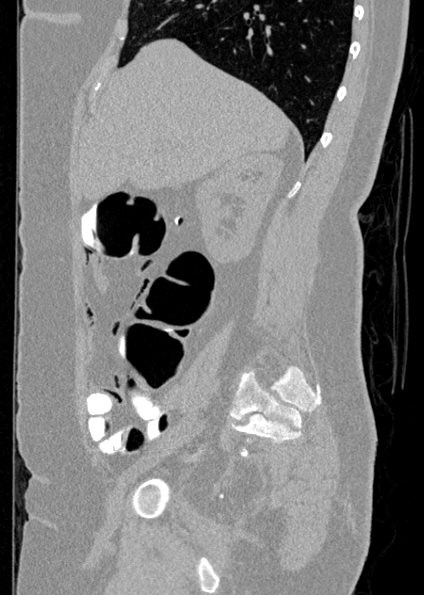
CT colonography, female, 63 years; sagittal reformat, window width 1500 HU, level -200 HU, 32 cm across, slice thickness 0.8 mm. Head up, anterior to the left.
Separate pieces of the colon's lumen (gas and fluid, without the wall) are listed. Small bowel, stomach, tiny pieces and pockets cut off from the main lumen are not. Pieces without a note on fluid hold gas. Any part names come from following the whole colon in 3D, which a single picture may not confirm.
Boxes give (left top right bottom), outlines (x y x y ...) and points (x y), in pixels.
The fluid lies against the anterior wall of the bowel, so the patient is prone (lying on the front).
The plane lies 6 cm right of the midline. The open lumen of the colon shows in 3 places.
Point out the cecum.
(120 324 182 387), 3.5 cm wide, about 5% fluid, contrast-tagged, about 540 HU, up to 5 mm deep, fluid at (120 335 126 358); cecum near the ascending colon, outline (186 252 202 255 213 273 209 300 200 316 184 324 137 317 135 315 140 307 149 315 152 314 146 300 156 279 163 277 177 285 190 285 167 273 171 262), 3.0 cm wide.
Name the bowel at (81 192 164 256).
Transverse colon near the right colic (hepatic) flexure, 3.4 cm wide, 15% of it is fluid, contrast-tagged, about 870 HU, up to 16 mm deep, fluid at (81 205 101 251).